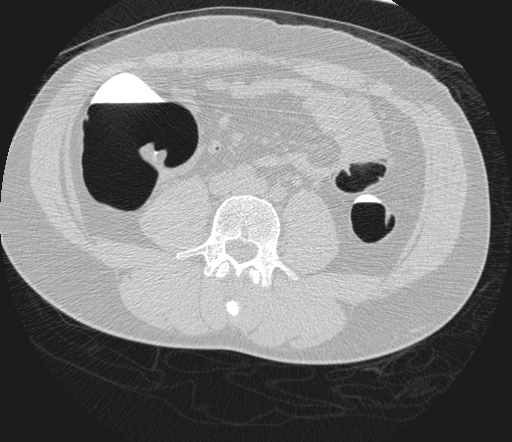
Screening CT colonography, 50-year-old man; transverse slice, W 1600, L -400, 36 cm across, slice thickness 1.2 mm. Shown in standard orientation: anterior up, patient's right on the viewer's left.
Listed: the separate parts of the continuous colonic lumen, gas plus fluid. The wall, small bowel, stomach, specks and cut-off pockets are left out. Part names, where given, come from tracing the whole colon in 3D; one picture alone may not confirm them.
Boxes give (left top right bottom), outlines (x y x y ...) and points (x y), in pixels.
The fluid lies against the anterior wall of the bowel, so the patient is prone.
The slice lies about 1 cm above the iliac crests. The open lumen of the colon shows in 2 places.
Stretch from the ascending colon to the cecum, on the patient's right, at outline (120 74 135 76 157 97 187 110 197 131 193 152 175 166 165 164 167 149 156 150 153 141 137 149 157 175 144 202 128 210 99 201 90 193 82 163 88 109 97 104 92 101 101 86): 4.9 cm wide, 15% of it is fluid, tagged (1860 HU), up to 22 mm deep, fluid at (92 74 166 105). Descending colon, on the patient's left, at (351 195 394 241): 2.2 cm wide, about 15% fluid, tagged (1240 HU), up to 6 mm deep, fluid at (355 195 380 203).